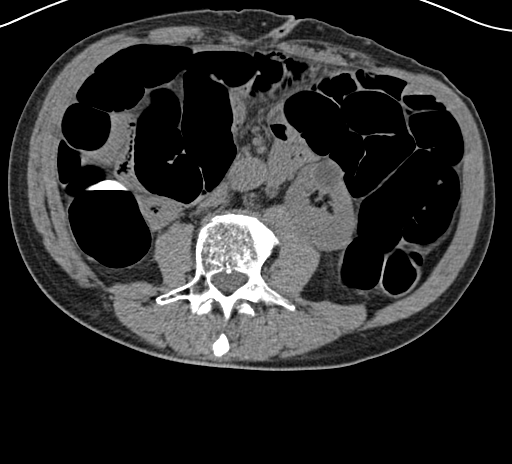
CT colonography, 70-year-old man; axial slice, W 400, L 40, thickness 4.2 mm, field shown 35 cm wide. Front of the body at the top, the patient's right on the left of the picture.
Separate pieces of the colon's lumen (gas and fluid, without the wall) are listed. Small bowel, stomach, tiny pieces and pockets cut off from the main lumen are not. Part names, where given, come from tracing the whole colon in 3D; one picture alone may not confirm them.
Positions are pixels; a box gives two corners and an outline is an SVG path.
Patient prone (face down): fluid settles along the front wall.
Level: about 4 cm above the top of the iliac crests. 3 separate pieces of colon lumen.
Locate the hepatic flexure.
On the patient's right, outline M84 171H93L97 173L99 177L93 182L85 184L83 187L74 192L70 188L75 184L74 179L77 175Z, 0.9 cm wide, no fluid.
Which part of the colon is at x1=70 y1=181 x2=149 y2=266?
Ascending colon, 4.6 cm wide, 5% of it is fluid, contrast-tagged, about 870 HU, up to 8 mm deep, fluid at x1=90 y1=181 x2=127 y2=192.
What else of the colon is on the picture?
Descending colon, on the patient's left, x1=384 y1=254 x2=414 y2=292, 1.9 cm wide, gas-filled, no fluid.